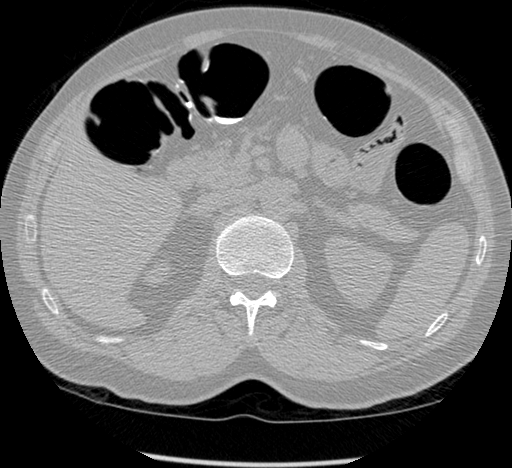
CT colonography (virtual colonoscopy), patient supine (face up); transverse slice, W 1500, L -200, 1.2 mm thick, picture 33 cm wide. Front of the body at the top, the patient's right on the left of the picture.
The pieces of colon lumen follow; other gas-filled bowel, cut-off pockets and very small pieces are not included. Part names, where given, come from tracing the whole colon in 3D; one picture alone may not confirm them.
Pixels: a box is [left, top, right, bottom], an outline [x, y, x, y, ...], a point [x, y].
Level: about 11 cm above the iliac crests. Colon lumen: 4 pieces.
| Part | Side | Place | Width | Content |
| --- | --- | --- | --- | --- |
| hepatic flexure running into the ascending colon | on the patient's right | outline [121, 80, 146, 87, 149, 82, 164, 86, 186, 109, 192, 135, 183, 136, 181, 126, 150, 90, 153, 103, 166, 116, 172, 131, 167, 134, 159, 130, 159, 145, 147, 152, 143, 163, 121, 162, 105, 155, 91, 140, 86, 124, 91, 120, 100, 125, 101, 119, 91, 110, 92, 100, 103, 88] | 3.8 cm | gas-filled, no fluid |
| transverse colon near the hepatic flexure | near the midline | outline [220, 44, 233, 44, 252, 51, 261, 57, 268, 71, 260, 94, 237, 121, 230, 123, 211, 120, 218, 115, 218, 102, 208, 95, 200, 94, 198, 98, 209, 115, 199, 111, 186, 82, 180, 77, 178, 66, 181, 58, 194, 50, 200, 58, 200, 72, 205, 73, 210, 66, 212, 49] | 3.7 cm | 5% of it is fluid, tagged (1360 HU), up to 5 mm deep, fluid at [211, 116, 239, 123] |
| transverse colon | on the patient's left | [315, 66, 389, 136] | 4.0 cm | gas only |
| descending colon | on the patient's left | [396, 143, 450, 203] | 3.4 cm | filled with gas |